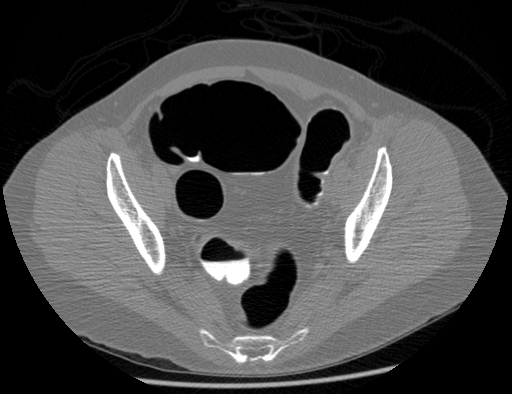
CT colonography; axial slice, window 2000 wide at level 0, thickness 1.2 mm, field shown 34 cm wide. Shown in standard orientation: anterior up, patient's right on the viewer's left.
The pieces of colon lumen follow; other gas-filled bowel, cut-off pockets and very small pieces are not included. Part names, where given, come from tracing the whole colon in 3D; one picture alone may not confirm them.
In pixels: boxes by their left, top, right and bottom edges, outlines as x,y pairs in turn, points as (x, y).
Patient supine (lying on the back): fluid settles along the back wall.
The slice lies about 8 cm below the iliac crests. 5 separate pieces of colon lumen.
1. Cecum, near the midline: (l=149, t=81, r=300, b=174); 6.0 cm wide; gas-filled; some tagged residue lies along the wall.
2. Sigmoid colon, on the patient's right: (l=176, t=170, r=222, b=217); 3.0 cm wide; gas only.
3. Sigmoid colon, near the midline: (l=201, t=238, r=248, b=284); 2.2 cm wide; about 65% fluid, tagged (1180 HU), up to 18 mm deep, fluid at (l=201, t=258, r=248, b=284).
4. Rectosigmoid region, near the midline: outline (283,253,290,254,295,267,295,279,288,292,286,306,272,321,265,325,252,326,249,324,242,304,243,295,250,288,264,285,269,281,270,273,277,266,278,256); 2.5 cm wide; no fluid.
5. Sigmoid colon near the descending colon, on the patient's left: outline (324,110,342,114,348,126,349,136,332,155,324,170,309,173,319,180,320,189,310,201,303,198,299,189,300,159,308,125,314,116); 2.6 cm wide; gas, with bright residue at its wall.